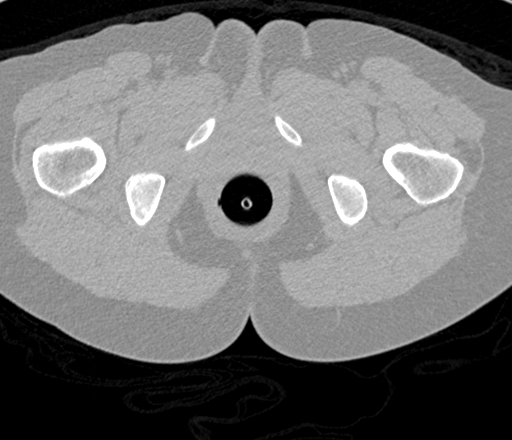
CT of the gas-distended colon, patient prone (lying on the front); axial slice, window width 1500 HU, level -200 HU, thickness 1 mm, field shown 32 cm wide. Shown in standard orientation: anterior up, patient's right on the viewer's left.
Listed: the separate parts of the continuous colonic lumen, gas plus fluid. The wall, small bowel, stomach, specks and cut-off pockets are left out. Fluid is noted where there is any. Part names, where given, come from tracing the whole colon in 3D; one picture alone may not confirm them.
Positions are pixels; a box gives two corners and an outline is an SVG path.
The slice lies about 17 cm below the top of the iliac crests. The open lumen of the colon shows in one place.
1. Rectum, near the midline: x1=219 y1=176 x2=271 y2=223; 2.8 cm wide.